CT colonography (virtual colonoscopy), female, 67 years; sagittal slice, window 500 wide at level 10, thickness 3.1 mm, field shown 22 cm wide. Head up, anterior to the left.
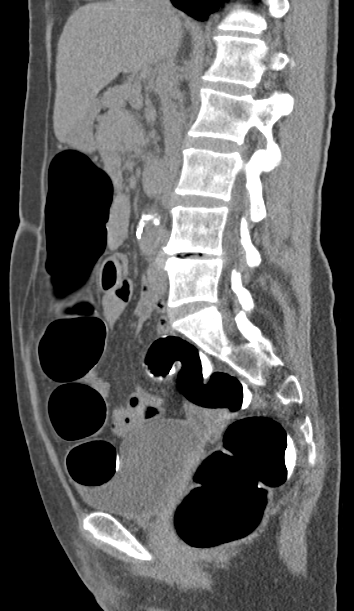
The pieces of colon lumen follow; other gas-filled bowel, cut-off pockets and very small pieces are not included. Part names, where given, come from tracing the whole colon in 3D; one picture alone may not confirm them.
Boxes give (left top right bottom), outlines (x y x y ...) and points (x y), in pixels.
Position: supine (lying on the back), as the fluid layers on the posterior side.
The plane lies in the midline. 6 separate pieces of colon lumen.
1. Transverse colon: (40 318 104 381); 3.4 cm wide; gas only.
2. Transverse colon: (46 152 111 288); 3.8 cm wide; filled with gas.
3. Sigmoid colon: (49 384 104 439); 3.2 cm wide; filled with gas.
4. Sigmoid colon: (67 442 118 484); 2.6 cm wide; a little fluid, contrast-tagged, about 430 HU, up to 3 mm deep, fluid at (114 455 118 468).
5. Sigmoid colon: outline (166 338 180 339 191 345 198 354 204 354 210 372 201 379 203 385 208 385 214 374 230 376 245 385 250 394 248 404 244 408 231 409 227 405 207 406 189 399 179 384 179 374 183 369 183 362 179 359 169 365 174 367 172 373 154 373 147 363 149 351 157 340); 1.9 cm wide; 10% of it is fluid, tagged (1080 HU), up to 8 mm deep, fluid at (198 354 210 378) and (240 384 250 408).
6. Rectum: outline (253 418 271 420 290 438 294 451 290 476 276 485 256 478 256 488 264 491 264 504 254 528 237 538 195 546 179 533 177 512 194 490 204 486 195 477 207 459 216 452 232 459 238 457 227 448 226 433 233 424); 4.0 cm wide; 5% of it is fluid, contrast-tagged, about 2240 HU, up to 7 mm deep, fluid at (283 436 294 476).